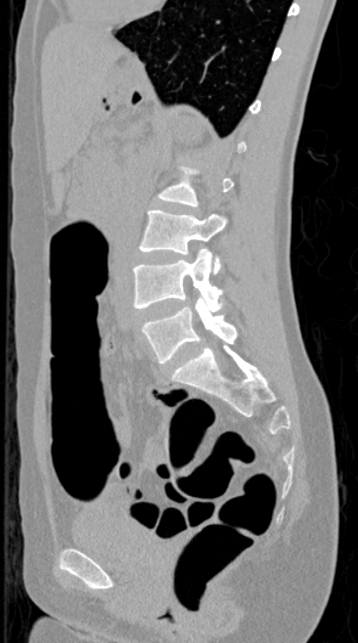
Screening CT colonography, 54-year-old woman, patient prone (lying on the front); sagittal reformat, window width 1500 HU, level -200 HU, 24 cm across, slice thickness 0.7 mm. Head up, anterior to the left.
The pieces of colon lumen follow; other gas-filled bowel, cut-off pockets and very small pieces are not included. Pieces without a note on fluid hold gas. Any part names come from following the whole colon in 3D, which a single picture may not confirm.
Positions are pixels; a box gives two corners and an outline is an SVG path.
The plane lies 2 cm left of the midline. The open lumen of the colon shows in 4 places.
Transverse colon at x1=50 y1=222 x2=119 y2=500: 4.2 cm wide. Sigmoid colon at outline M194 399L203 401L211 408L213 421L205 428L190 460L176 467L171 461L170 444L165 440L171 437V422L178 408L185 402Z: 2.3 cm wide, almost all gas. Rectum at outline M259 474L267 476L275 493L266 529L255 534L247 528L231 526L250 538L251 544L205 582L197 609H189L175 590V571L181 555L207 526L228 525L219 516L221 508L233 498L243 496L244 485Z: 2.8 cm wide. Sigmoid colon at outline M227 432L237 434L252 450V460L246 462L236 457L227 458L232 474L220 495L201 497L182 490L178 480L186 478L201 466L212 454L220 436Z: 2.3 cm wide.